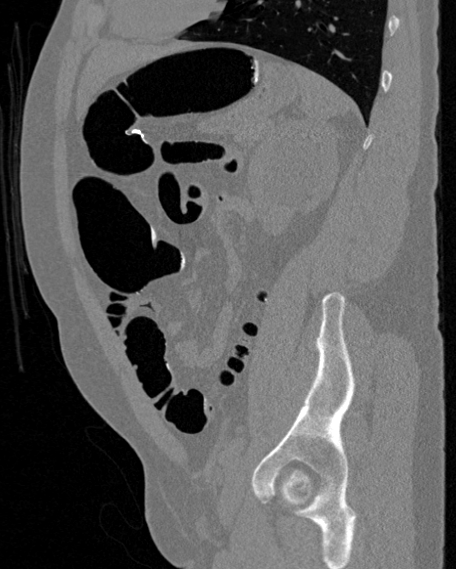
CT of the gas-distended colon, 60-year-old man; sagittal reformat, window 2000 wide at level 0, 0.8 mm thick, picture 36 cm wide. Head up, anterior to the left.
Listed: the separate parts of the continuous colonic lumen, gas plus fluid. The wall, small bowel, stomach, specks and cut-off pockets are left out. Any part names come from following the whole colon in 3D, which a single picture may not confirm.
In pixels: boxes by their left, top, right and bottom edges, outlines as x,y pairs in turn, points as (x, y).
Patient supine: fluid settles along the back wall.
The plane lies 7 cm left of the midline. 9 separate pieces of colon lumen.
1. Loop of colon: outline (88,177,103,180,120,191,148,224,152,248,155,250,162,240,183,254,184,266,148,280,133,292,108,285,89,263,80,239,73,190); 5.4 cm wide; a little fluid, contrast-tagged, about 620 HU, up to 4 mm deep, fluid at (l=180, t=253, r=184, b=267).
2. Loop of colon: outline (109,91,113,91,134,115,134,121,124,133,139,135,151,148,152,162,140,171,120,174,103,169,90,155,83,133,85,120,90,106); 3.2 cm wide; gas-filled; some tagged residue lies along the wall.
3. Loop of colon: (l=117, t=48, r=258, b=116); 4.8 cm wide; under 5% fluid, tagged bright, near 440 HU, up to 7 mm deep, fluid at (l=250, t=59, r=258, b=82).
4. Loop of colon: (l=125, t=317, r=170, b=397); 2.9 cm wide; no fluid.
5. Loop of colon: (l=154, t=389, r=172, b=408); 0.5 cm wide; gas-filled, no fluid.
6. Loop of colon: (l=166, t=389, r=205, b=433); 2.6 cm wide; gas, with bright residue at its wall.
7. Loop of colon: (l=221, t=371, r=232, b=384); 0.9 cm wide; no fluid.
8. Loop of colon: (l=228, t=357, r=243, b=372); 0.8 cm wide; no fluid.
9. Loop of colon: (l=243, t=323, r=256, b=335); 0.9 cm wide; gas-filled, no fluid.